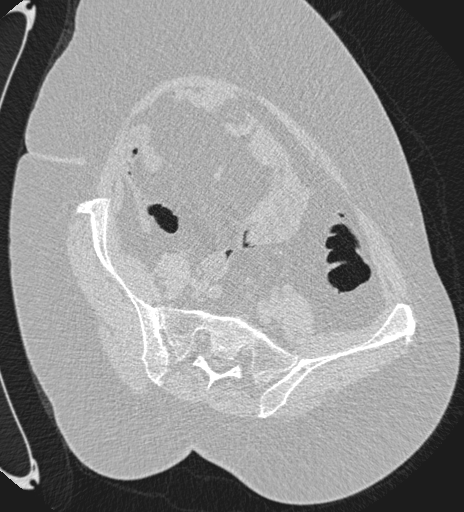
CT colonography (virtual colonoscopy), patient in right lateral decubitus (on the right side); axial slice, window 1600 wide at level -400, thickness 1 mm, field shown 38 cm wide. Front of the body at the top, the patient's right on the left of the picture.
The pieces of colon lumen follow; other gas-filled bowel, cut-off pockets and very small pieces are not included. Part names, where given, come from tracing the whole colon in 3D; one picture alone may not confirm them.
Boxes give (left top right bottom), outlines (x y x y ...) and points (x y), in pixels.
Height: about 4 cm below the iliac crests. Colon lumen: one piece.
1. Junction of the sigmoid and descending colon, on the patient's left: outline (336 225 345 226 353 236 356 241 354 251 369 269 368 278 350 290 339 290 329 280 329 272 347 263 344 259 330 262 327 260 333 248 327 247 326 243 328 238 337 234 331 231); 2.1 cm wide; gas only.
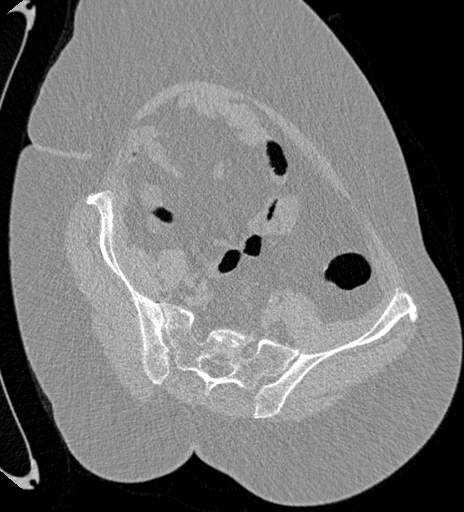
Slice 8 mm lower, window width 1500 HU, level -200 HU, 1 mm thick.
The open lumen of the colon shows in one place.
1. Sigmoid colon near the descending colon, on the patient's left: (326 253 370 289); 2.7 cm wide; gas-filled, no fluid.
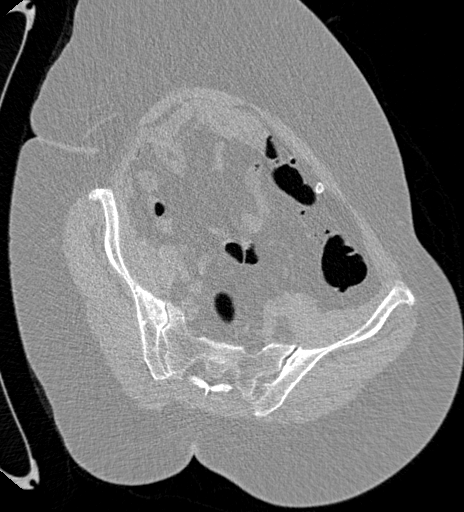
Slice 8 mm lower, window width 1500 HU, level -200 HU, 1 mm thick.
The open lumen of the colon shows in 3 places.
1. Upper rectum or lowest sigmoid colon, near the midline: outline (220 294 225 295 229 299 231 303 229 305 231 309 230 311 231 312 233 310 233 311 231 312 231 316 229 320 228 320 228 319 230 318 227 316 226 318 224 315 222 315 222 314 219 312 218 308 216 306 217 304 219 303 216 302 216 299 219 297); 1.1 cm wide; gas only.
2. Sigmoid colon, on the patient's left: outline (283 165 287 165 290 168 295 169 301 178 301 184 303 186 308 186 311 189 313 193 313 200 311 203 303 203 299 201 290 193 282 189 276 182 274 178 275 170); 1.9 cm wide; gas only.
3. Sigmoid colon near the descending colon, on the patient's left: outline (336 235 342 240 342 246 352 249 345 255 353 256 357 254 360 256 360 260 366 269 364 277 359 282 348 285 343 291 340 290 339 286 334 286 327 281 322 268 325 246 329 239); 2.6 cm wide; gas-filled, no fluid.